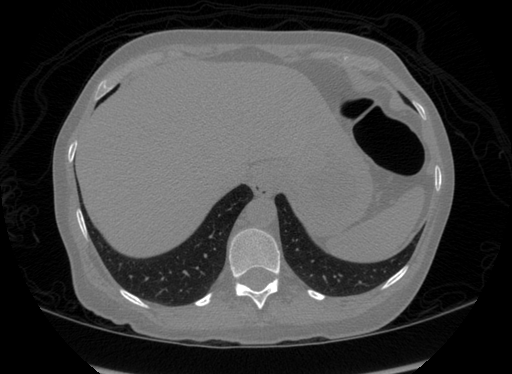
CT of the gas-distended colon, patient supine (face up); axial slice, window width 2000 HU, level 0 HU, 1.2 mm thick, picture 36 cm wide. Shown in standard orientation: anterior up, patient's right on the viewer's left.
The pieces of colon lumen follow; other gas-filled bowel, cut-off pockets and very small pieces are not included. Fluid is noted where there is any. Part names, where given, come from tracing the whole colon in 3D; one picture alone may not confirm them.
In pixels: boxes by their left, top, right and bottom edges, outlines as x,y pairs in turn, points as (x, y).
Height: about 17 cm above the iliac crests. Colon lumen: 2 pieces.
| Part | Side | Place | Width |
| --- | --- | --- | --- |
| left colic (splenic) flexure running into the transverse colon | on the patient's left | outline (361,99,370,100,372,102,355,117,350,117,343,114,342,108,346,103) | 1.1 cm |
| left colic (splenic) flexure | on the patient's left | outline (375,107,387,118,405,125,418,139,423,150,423,160,416,172,403,174,380,165,357,142,354,126) | 3.3 cm |